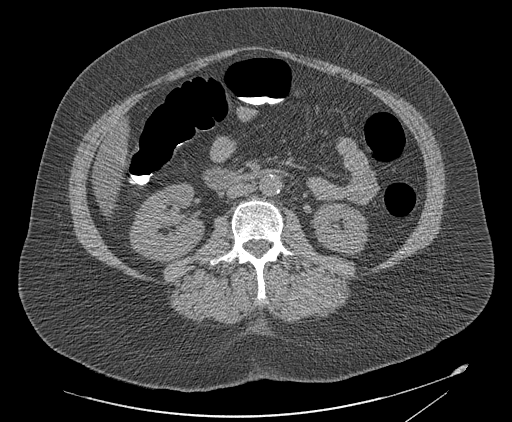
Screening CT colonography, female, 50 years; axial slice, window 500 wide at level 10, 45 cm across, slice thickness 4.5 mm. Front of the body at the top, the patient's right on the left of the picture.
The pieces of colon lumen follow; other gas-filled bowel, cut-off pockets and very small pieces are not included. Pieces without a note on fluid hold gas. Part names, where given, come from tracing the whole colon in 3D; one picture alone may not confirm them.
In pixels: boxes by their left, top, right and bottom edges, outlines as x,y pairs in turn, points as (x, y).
Position: supine (lying on the back), as the fluid layers on the posterior side.
Level: about 5 cm above the top of the iliac crests. The open lumen of the colon shows in 4 places.
| Part | Side | Place | Width | Content |
| --- | --- | --- | --- | --- |
| transverse colon running into the right colic (hepatic) flexure | on the patient's right | outline (197,78,206,84,212,80,220,87,226,105,224,115,217,119,211,114,212,125,207,128,193,125,193,133,176,143,170,156,162,160,158,168,147,170,148,180,136,182,130,169,140,151,147,122,174,90,181,90,186,82,192,84) | 3.5 cm | under 5% fluid, tagged (1390 HU), up to 10 mm deep, fluid at (l=131, t=173, r=149, b=183) |
| transverse colon | near the midline | (l=227, t=59, r=289, b=104) | 3.8 cm | about 10% fluid, contrast-tagged, about 1200 HU, up to 9 mm deep, fluid at (l=240, t=95, r=280, b=104) |
| transverse colon | on the patient's left | (l=366, t=114, r=403, b=159) | 3.1 cm | gas |
| descending colon | on the patient's left | (l=385, t=184, r=414, b=215) | 2.4 cm | gas |